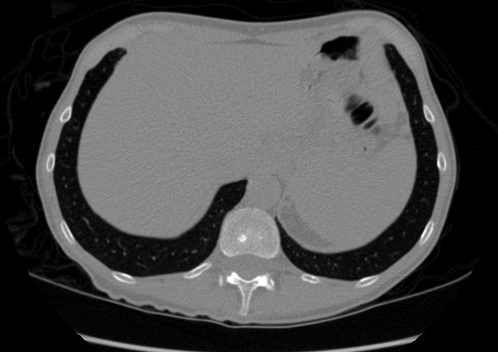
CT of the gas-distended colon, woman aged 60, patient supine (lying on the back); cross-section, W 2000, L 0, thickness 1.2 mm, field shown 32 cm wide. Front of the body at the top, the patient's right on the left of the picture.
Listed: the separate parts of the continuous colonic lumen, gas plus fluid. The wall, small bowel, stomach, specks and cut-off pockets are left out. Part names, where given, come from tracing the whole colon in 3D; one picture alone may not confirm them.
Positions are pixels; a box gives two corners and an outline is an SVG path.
Height: about 14 cm above the top of the iliac crests. Colon lumen: one piece.
1. Splenic flexure, on the patient's left: x1=352 y1=103 x2=371 y2=122; 0.9 cm wide; gas-filled, no fluid.
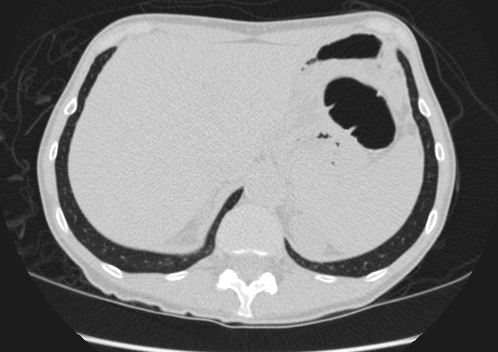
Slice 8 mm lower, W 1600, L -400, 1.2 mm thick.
One piece of colon lumen.
1. Splenic flexure, on the patient's left: outline M341 78H350L371 88L375 96L384 101L394 126L392 139L385 146H365L352 134L356 125L345 128L329 113L335 103L326 105L325 91L328 84Z; 2.7 cm wide; gas-filled, no fluid.
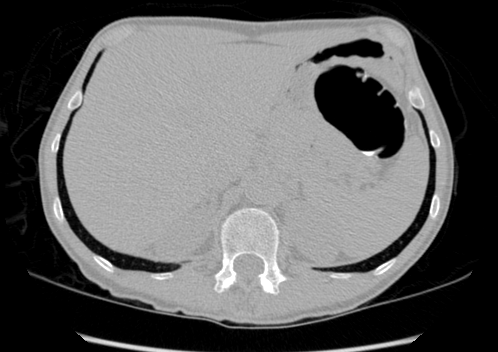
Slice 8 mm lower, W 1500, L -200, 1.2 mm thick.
The open lumen of the colon shows in one place.
1. Splenic flexure, on the patient's left: outline M338 66L361 69L355 76L363 83L368 78L375 80L381 86L377 96L386 90L393 97L392 106L399 109L403 118L402 142L393 154L380 157L383 145L360 149L324 117L315 97V85L320 75Z; 3.5 cm wide; gas-filled, no fluid.